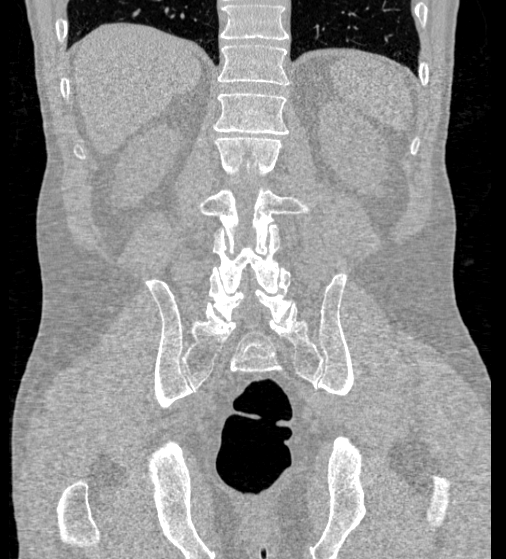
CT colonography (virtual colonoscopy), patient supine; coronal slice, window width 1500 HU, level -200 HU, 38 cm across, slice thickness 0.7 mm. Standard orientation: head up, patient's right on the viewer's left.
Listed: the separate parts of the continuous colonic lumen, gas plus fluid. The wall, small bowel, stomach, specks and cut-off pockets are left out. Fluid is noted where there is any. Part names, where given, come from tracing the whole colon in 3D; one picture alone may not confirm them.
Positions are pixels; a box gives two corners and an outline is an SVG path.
The open lumen of the colon shows in one place.
1. Rectum, near the midline: x1=216 y1=379 x2=291 y2=492; 4.8 cm wide.